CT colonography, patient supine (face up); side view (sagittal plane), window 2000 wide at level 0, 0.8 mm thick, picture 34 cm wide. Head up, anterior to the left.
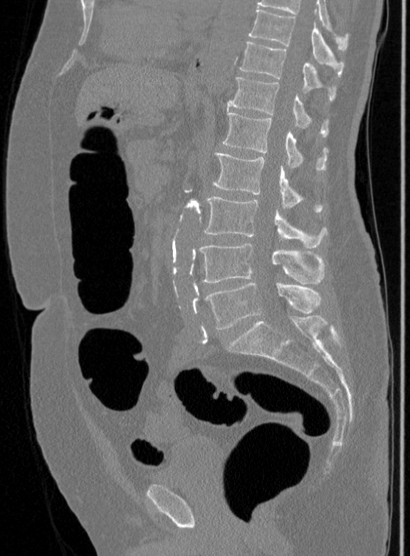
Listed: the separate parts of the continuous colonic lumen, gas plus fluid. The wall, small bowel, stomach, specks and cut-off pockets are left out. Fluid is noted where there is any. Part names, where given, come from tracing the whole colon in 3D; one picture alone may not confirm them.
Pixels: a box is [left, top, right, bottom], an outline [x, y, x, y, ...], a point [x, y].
The plane lies in the midline. The open lumen of the colon shows in 6 places.
Transverse colon running into the right colic (hepatic) flexure at [69, 127, 133, 313]: 5.0 cm wide. Transverse colon at [79, 329, 147, 410]: 4.2 cm wide. Sigmoid colon at outline [136, 440, 147, 442, 152, 448, 156, 449, 158, 453, 161, 452, 161, 460, 156, 464, 152, 464, 143, 462, 138, 459, 134, 455, 131, 447]: 1.6 cm wide. Sigmoid colon at outline [194, 369, 213, 385, 214, 391, 211, 397, 214, 400, 221, 392, 230, 402, 235, 396, 242, 400, 245, 411, 240, 419, 230, 424, 215, 423, 198, 418, 186, 409, 176, 392, 175, 380, 183, 371]: 2.6 cm wide. Rectum at outline [267, 423, 287, 427, 307, 445, 307, 465, 299, 481, 258, 502, 246, 521, 230, 507, 225, 466, 243, 437]: 5.5 cm wide. Upper rectum or lowest sigmoid colon at outline [243, 373, 276, 377, 302, 390, 323, 407, 328, 417, 327, 429, 320, 434, 308, 434, 305, 432, 304, 416, 299, 411, 270, 411, 262, 407, 249, 391, 243, 393, 237, 388, 235, 379]: 2.8 cm wide.